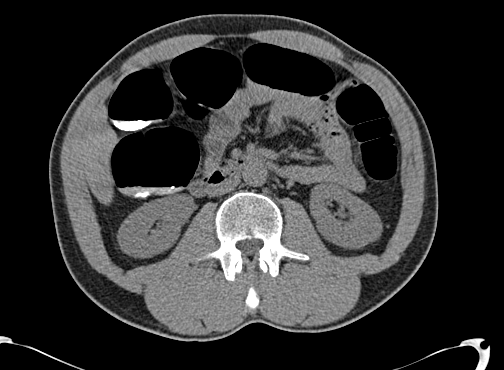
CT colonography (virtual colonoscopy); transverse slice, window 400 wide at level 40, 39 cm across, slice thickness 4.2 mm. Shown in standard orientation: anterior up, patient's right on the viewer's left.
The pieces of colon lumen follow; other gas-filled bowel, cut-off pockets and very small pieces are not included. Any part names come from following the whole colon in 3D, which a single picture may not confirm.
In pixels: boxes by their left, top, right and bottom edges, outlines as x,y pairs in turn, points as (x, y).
The fluid lies against the back wall of the bowel, so the patient is supine (lying on the back).
Level: about 5 cm above the iliac crests. 7 separate pieces of colon lumen.
Transverse colon, on the patient's right, at (l=109, t=71, r=171, b=128): 3.9 cm wide, 10% of it is fluid, tagged (1020 HU), up to 8 mm deep, fluid at (l=115, t=119, r=153, b=128). Ascending colon, on the patient's right, at (l=113, t=128, r=198, b=198): 4.3 cm wide, 15% of it is fluid, about 120 HU, up to 12 mm deep, fluid at (l=119, t=184, r=183, b=198). Transverse colon, on the patient's right, at (l=171, t=49, r=239, b=106): 4.0 cm wide, gas-filled, no fluid. Transverse colon, on the patient's right, at (l=188, t=103, r=202, b=115): 0.7 cm wide, filled with gas. Descending colon, on the patient's left, at outline (362,85,365,85,374,93,382,106,382,111,386,115,350,123,338,110,337,102,347,91,357,89): 2.5 cm wide, no fluid. Descending colon, on the patient's left, at (l=356, t=119, r=389, b=140): 1.2 cm wide, filled with gas. Descending colon, on the patient's left, at (l=362, t=137, r=395, b=178): 2.3 cm wide, gas only.
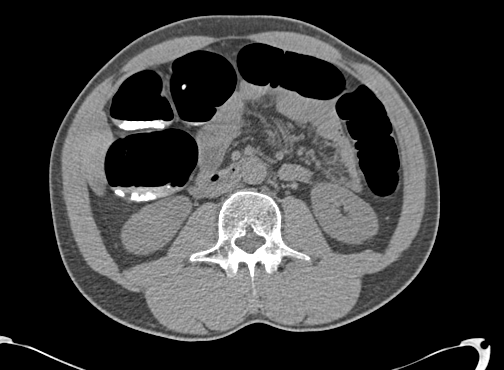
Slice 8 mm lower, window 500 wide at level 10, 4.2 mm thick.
Colon lumen: 4 pieces.
Ascending colon, on the patient's right, at (l=106, t=130, r=196, b=201): 4.0 cm wide, about 15% fluid, about 180 HU, up to 15 mm deep, fluid at (l=110, t=183, r=167, b=201). Transverse colon, on the patient's right, at (l=112, t=71, r=172, b=127): 3.5 cm wide, fluid fills about 15%, contrast-tagged, about 740 HU, up to 9 mm deep, fluid at (l=112, t=116, r=172, b=127). Transverse colon, on the patient's right, at (l=172, t=52, r=235, b=125): 3.6 cm wide, a little fluid, up to 4 mm deep, fluid at (l=187, t=121, r=204, b=125). Descending colon, on the patient's left, at outline (360,87,365,87,380,103,390,125,387,136,395,147,397,167,383,174,396,176,389,193,378,193,370,185,360,164,358,154,361,149,356,146,359,140,349,130,351,118,341,117,337,110,338,101): 2.8 cm wide, no fluid.
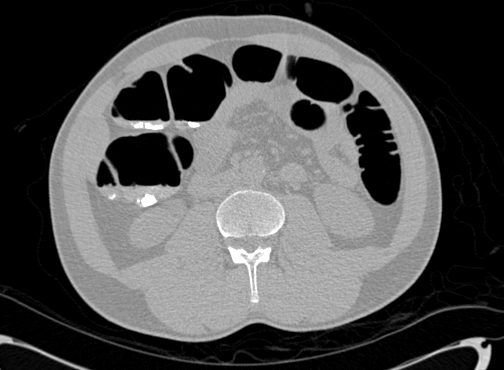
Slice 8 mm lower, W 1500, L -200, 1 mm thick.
5 separate pieces of colon lumen.
Ascending colon, on the patient's right, at (l=97, t=133, r=180, b=207): 4.6 cm wide, about 25% fluid, about 140 HU, up to 20 mm deep, fluid at (l=99, t=183, r=180, b=207). Transverse colon, on the patient's right, at (l=112, t=71, r=168, b=128): 3.2 cm wide, 15% of it is fluid, tagged (320 HU), up to 10 mm deep, fluid at (l=116, t=116, r=166, b=128). Transverse colon, on the patient's right, at (l=167, t=55, r=231, b=130): 3.7 cm wide, fluid fills about 5%, near 170 HU, up to 9 mm deep, fluid at (l=177, t=120, r=206, b=130). Ascending colon, on the patient's right, at outline (178,137,185,139,192,149,192,158,189,165,186,168,183,167,173,141): 1.1 cm wide, gas only. Descending colon, on the patient's left, at outline (363,91,378,103,365,107,385,113,390,128,381,132,391,134,392,138,384,141,395,144,396,148,388,153,392,156,397,154,399,158,398,190,390,203,376,200,366,187,362,179,365,168,359,164,362,155,359,149,364,144,356,143,362,135,359,132,353,135,347,124,347,116,355,110,354,106): 2.8 cm wide, filled with gas.